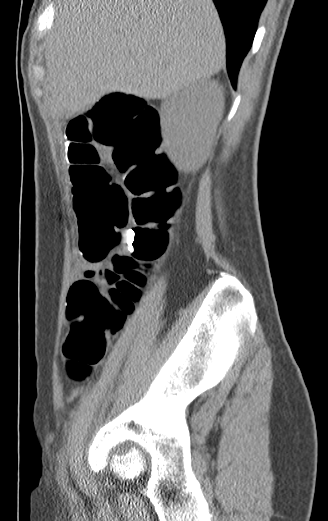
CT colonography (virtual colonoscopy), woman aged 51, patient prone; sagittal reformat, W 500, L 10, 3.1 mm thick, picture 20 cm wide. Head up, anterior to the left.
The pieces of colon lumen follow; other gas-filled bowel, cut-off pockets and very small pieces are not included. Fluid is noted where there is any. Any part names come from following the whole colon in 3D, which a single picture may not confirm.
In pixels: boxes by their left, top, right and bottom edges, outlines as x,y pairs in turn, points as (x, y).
The plane lies 7 cm right of the midline. The open lumen of the colon shows in 10 places.
1. Right colic (hepatic) flexure: (l=63, t=116, r=89, b=140); 1.2 cm wide; almost all gas.
2. Cecum-ascending junction: outline (79,282,91,283,97,295,103,298,109,308,124,316,120,327,114,332,111,324,103,326,103,334,99,337,104,341,103,352,94,363,66,355,64,352,72,326,81,325,87,316,84,313,67,313,70,289); 2.0 cm wide.
3. Right colic (hepatic) flexure: (l=65, t=143, r=97, b=162); 1.0 cm wide; fluid fills about 15%, tagged (340 HU), up to 4 mm deep, fluid at (l=65, t=143, r=70, b=159).
4. Cecum: (l=68, t=362, r=88, b=377); 0.8 cm wide.
5. Transverse colon near the right colic (hepatic) flexure: (l=70, t=166, r=126, b=260); 2.8 cm wide.
6. Right colic (hepatic) flexure running into the ascending colon: outline (112,95,131,96,144,102,130,116,132,120,148,108,157,115,159,140,152,153,163,156,173,170,174,179,163,187,164,194,177,192,176,204,164,222,137,222,133,200,146,200,162,191,148,188,133,192,126,185,126,178,141,164,130,163,121,171,113,158,117,146,96,139,91,111); 2.5 cm wide.
7. Ascending colon near the cecum: (l=110, t=289, r=132, b=311); 0.6 cm wide.
8. Ascending colon: (l=117, t=282, r=138, b=300); 0.6 cm wide.
9. Ascending colon: (l=127, t=224, r=166, b=259); 1.8 cm wide; about 15% fluid, contrast-tagged, about 1920 HU, up to 6 mm deep, fluid at (l=127, t=229, r=135, b=250).
10. Ascending colon: (l=127, t=273, r=143, b=283); 0.6 cm wide.